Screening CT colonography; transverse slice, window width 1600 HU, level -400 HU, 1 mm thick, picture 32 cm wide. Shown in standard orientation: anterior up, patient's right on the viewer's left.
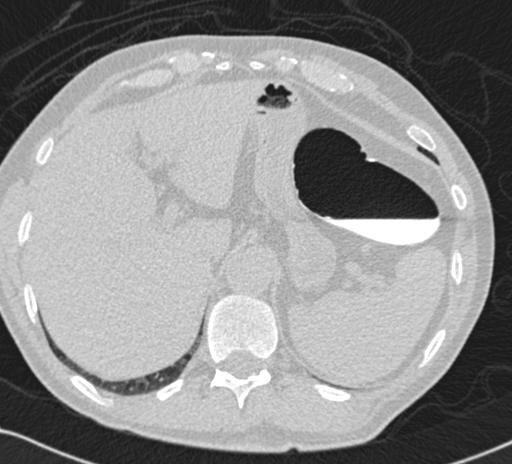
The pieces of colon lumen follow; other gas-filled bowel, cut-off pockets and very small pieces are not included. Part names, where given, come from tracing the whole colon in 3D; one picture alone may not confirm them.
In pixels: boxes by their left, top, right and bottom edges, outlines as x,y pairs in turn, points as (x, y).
Position: supine (face up), as the fluid layers on the posterior side.
Height: about 18 cm above the top of the iliac crests. The open lumen of the colon shows in one place.
1. Colonic loop, on the patient's left: outline (319,129,343,133,359,145,366,162,381,164,420,188,437,211,433,233,413,244,386,243,327,221,310,209,299,197,294,158,301,140); 4.5 cm wide; 20% of it is fluid, tagged (740 HU), up to 19 mm deep, fluid at (l=323, t=215, r=437, b=245).
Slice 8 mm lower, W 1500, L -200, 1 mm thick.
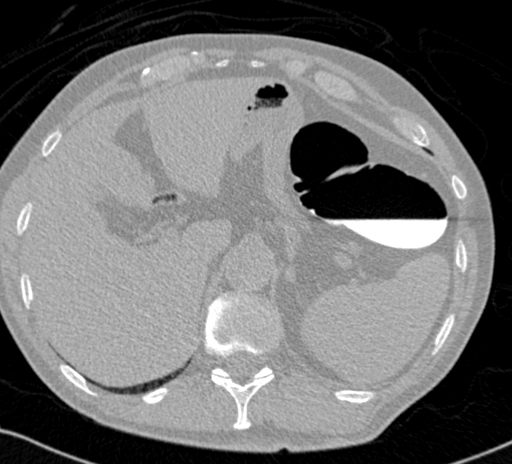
Colon lumen: one piece.
1. Colonic loop, on the patient's left: outline (319,122,351,133,367,152,364,162,339,167,324,178,325,182,366,167,394,168,427,184,439,197,445,210,441,235,416,249,391,247,344,224,331,223,313,207,304,205,300,198,310,190,298,191,294,187,303,180,292,170,291,146,302,128); 4.7 cm wide; fluid fills about 20%, contrast-tagged, about 760 HU, up to 21 mm deep, fluid at (l=326, t=217, r=445, b=249).
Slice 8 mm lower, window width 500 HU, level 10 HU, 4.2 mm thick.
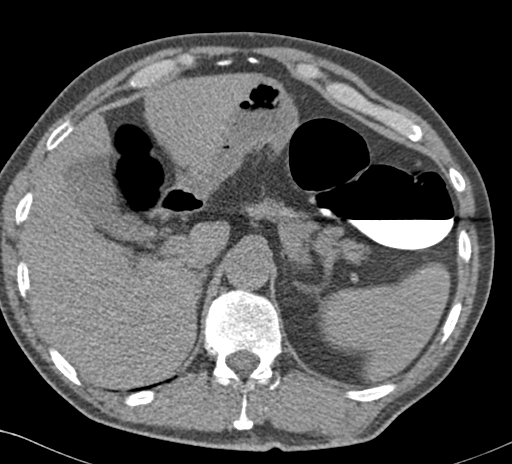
Colon lumen: 3 pieces.
1. Colonic loop, on the patient's right: outline (127,128,135,130,144,138,146,148,138,155,151,159,160,169,160,181,150,189,153,196,146,204,136,200,134,193,121,176,119,168,121,162,126,157,134,155,127,154,119,145,118,135,121,130); 2.2 cm wide; gas only.
2. Colonic loop, on the patient's left: (l=290, t=120, r=364, b=188); 4.1 cm wide; no fluid.
3. Colonic loop, on the patient's left: (l=319, t=166, r=452, b=249); 4.3 cm wide; about 35% fluid, tagged bright, near 750 HU, up to 21 mm deep, fluid at (l=351, t=217, r=451, b=249).